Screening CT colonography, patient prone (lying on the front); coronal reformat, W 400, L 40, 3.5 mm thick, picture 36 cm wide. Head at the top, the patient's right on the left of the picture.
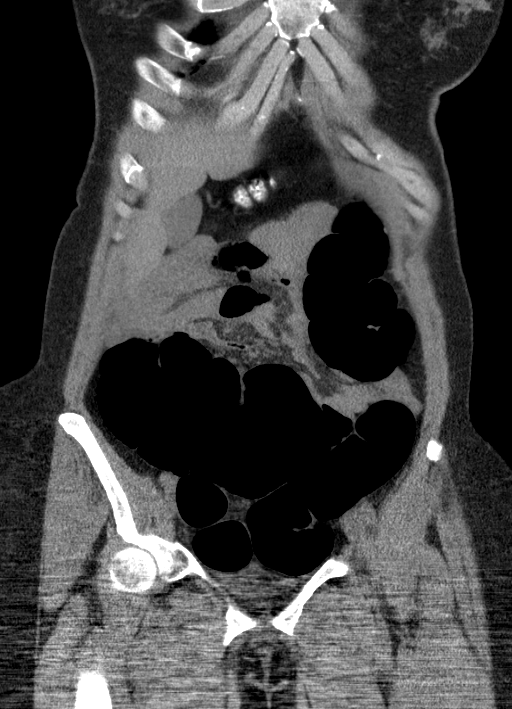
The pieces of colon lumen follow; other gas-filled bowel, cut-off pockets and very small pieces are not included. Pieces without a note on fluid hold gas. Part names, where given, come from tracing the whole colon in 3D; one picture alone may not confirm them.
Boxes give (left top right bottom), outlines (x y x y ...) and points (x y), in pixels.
The open lumen of the colon shows in 6 places.
1. Loop of colon, across the midline: outline (120 325 144 332 143 342 139 343 154 348 159 370 164 368 165 341 175 337 193 340 208 354 209 363 228 363 237 374 239 409 247 402 246 374 267 365 290 370 302 382 325 424 326 451 293 478 287 476 283 461 279 461 282 482 261 495 251 496 233 492 192 472 191 467 185 474 179 474 150 461 139 451 148 437 145 435 131 446 108 426 101 411 101 379 122 370 104 370 105 358 114 348 108 345 108 336); 6.8 cm wide; a little fluid, not tagged, about 10 HU, fluid at (107 325 145 347).
2. Loop of colon, on the patient's right: (178 477 225 525); 2.9 cm wide.
3. Loop of colon, near the midline: (195 521 250 569); 3.1 cm wide.
4. Loop of colon, near the midline: (234 181 265 206); 1.4 cm wide; fluid-filled, almost no gas, about 140 HU.
5. Loop of colon, on the patient's left: outline (382 403 403 407 413 421 408 451 397 469 379 484 358 493 333 516 317 516 295 493 309 519 303 525 291 524 287 528 298 535 309 530 320 541 326 540 324 529 330 537 330 550 302 573 286 573 268 565 255 551 248 521 250 511 282 488 300 483 353 437 374 451 376 447 357 424); 3.5 cm wide.
6. Loop of colon, on the patient's left: (305 213 409 379); 4.1 cm wide.